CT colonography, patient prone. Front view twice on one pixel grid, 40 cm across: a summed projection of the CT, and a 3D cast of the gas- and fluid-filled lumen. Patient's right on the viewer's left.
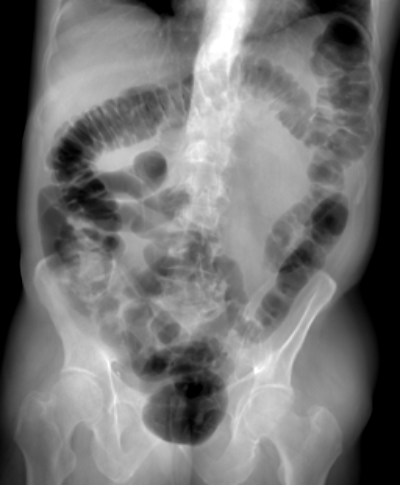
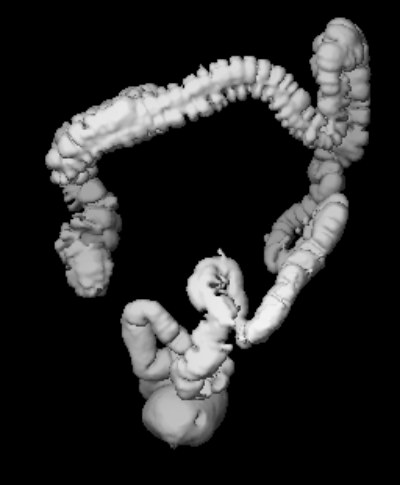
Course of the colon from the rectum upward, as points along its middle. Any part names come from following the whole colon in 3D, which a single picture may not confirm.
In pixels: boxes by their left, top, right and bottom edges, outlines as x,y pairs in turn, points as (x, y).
Rectum: (195, 439) to (198, 412) to (197, 386) to (179, 383).
Upper rectum or lowest sigmoid colon: (179, 383) to (154, 375) to (180, 362).
Sigmoid colon: (180, 362) to (191, 356) to (155, 369) to (141, 343) to (136, 311) to (163, 324) to (184, 348) to (215, 351) to (215, 382) to (187, 387) to (198, 366) to (212, 334) to (210, 302) to (206, 270) to (235, 282) to (239, 321) to (255, 335) to (277, 308) to (293, 281) to (313, 257) to (333, 223) to (327, 216) to (323, 222).
Sigmoid-descending junction: (323, 222) to (302, 254) to (272, 260) to (275, 247).
Descending colon: (275, 247) to (295, 218) to (324, 201) to (330, 175) to (330, 158) to (356, 134) to (353, 96) to (351, 58).
Left colic (splenic) flexure: (351, 58) to (340, 40) to (338, 55).
Transverse colon: (338, 55) to (333, 87) to (329, 121) to (307, 131) to (288, 100) to (260, 76) to (223, 82) to (185, 96) to (149, 107) to (120, 129) to (84, 147) to (64, 170) to (74, 154) to (96, 124).
Hepatic flexure: (96, 124) to (129, 103) to (151, 109) to (147, 116).
Ascending colon: (147, 116) to (112, 126) to (76, 142) to (72, 172) to (94, 206) to (98, 214).
Cecum-ascending junction: (98, 214) to (79, 242).
Cecum: (79, 242) to (89, 274).
Length along the centre, lowest rectum to cecum: 235 cm. Gas 1,750 mL, fluid 150 mL. The largest share of the fluid, 70 mL, is in the transverse colon. The lumen is widest in the rectum (3.8 cm). Above the iliac crests, the splenic flexure rises 21 cm and the hepatic flexure 15 cm. The sigmoid colon loops up to 4 cm above the iliac crests.